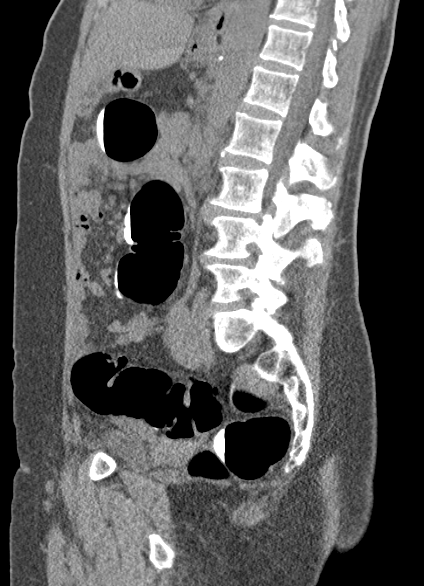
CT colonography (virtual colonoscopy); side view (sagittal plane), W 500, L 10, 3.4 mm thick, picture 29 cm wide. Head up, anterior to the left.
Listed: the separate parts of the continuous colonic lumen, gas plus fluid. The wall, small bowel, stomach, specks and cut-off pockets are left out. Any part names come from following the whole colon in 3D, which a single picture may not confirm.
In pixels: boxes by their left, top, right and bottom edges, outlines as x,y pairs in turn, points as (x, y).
The fluid lies against the front wall of the bowel, so the patient is prone (face down).
The plane lies 2 cm left of the midline. The open lumen of the colon shows in 7 places.
1. Colon: outline (95,354,101,354,104,363,112,366,113,373,104,385,107,388,112,388,121,373,130,368,165,374,169,380,163,391,165,397,176,385,181,385,180,401,192,433,168,435,175,433,177,414,169,424,164,421,156,426,143,414,135,417,125,412,101,413,87,405,77,396,72,375,80,360); 3.1 cm wide; gas only.
2. Colon: (l=97, t=101, r=155, b=159); 3.9 cm wide; about 10% fluid, tagged bright, near 590 HU, up to 6 mm deep, fluid at (l=97, t=110, r=105, b=148).
3. Colon: (l=115, t=182, r=182, b=302); 3.5 cm wide; fluid fills about 5%, tagged (910 HU), up to 7 mm deep, fluid at (l=124, t=214, r=133, b=242) and (l=115, t=274, r=119, b=287).
4. Colon: (l=191, t=453, r=225, b=476); 1.4 cm wide; no fluid.
5. Colon: (l=192, t=382, r=220, b=431); 1.7 cm wide; no fluid.
6. Colon: (l=214, t=419, r=288, b=477); 3.5 cm wide; fluid fills about 10%, tagged bright, near 1660 HU, up to 9 mm deep, fluid at (l=214, t=429, r=226, b=459).
7. Colon: (l=238, t=398, r=260, b=408); 0.7 cm wide; no fluid.